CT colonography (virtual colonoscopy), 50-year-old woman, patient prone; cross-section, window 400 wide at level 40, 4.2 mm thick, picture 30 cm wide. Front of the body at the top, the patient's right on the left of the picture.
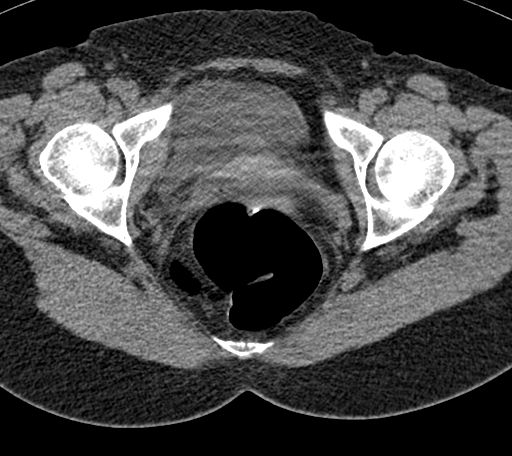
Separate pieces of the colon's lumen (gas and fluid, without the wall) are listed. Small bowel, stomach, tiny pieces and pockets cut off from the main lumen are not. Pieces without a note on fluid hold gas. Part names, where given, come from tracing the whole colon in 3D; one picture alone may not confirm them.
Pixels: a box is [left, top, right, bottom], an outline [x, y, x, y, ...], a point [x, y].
Level: about 14 cm below the iliac crests. One piece of colon lumen.
1. Rectum near the sigmoid colon, near the midline: outline [229, 207, 240, 208, 250, 220, 259, 213, 273, 213, 290, 222, 308, 238, 320, 262, 313, 288, 289, 311, 257, 327, 244, 327, 231, 319, 234, 294, 270, 283, 275, 272, 267, 269, 236, 284, 224, 285, 211, 275, 196, 252, 200, 223, 212, 212]; 3.9 cm wide.